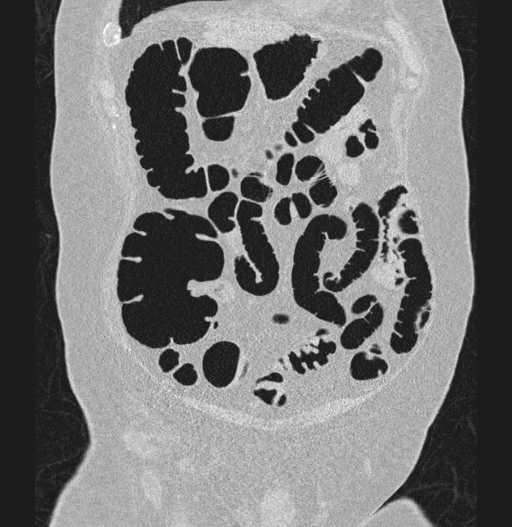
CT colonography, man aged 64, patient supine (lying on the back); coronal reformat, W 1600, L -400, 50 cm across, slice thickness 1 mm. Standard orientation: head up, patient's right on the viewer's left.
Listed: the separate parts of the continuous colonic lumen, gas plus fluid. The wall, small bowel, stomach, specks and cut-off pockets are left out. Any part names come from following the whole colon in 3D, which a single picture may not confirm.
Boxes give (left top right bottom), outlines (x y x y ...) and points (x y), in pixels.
12 separate pieces of colon lumen.
Loop of colon, on the patient's right, at (117 209 223 347): 5.8 cm wide, gas only. Loop of colon, on the patient's right, at outline (180 38 191 43 189 56 177 72 183 77 185 90 171 89 172 93 183 95 184 104 173 109 184 116 188 143 184 153 193 159 184 173 196 173 202 168 206 188 202 197 165 197 159 184 149 183 147 174 153 168 141 165 144 156 136 150 140 140 135 138 137 129 132 125 131 107 126 100 135 61 148 47 157 44 162 51 162 43 170 40 181 61 177 42): 4.6 cm wide, filled with gas. Loop of colon, near the midline, at (188 48 250 116): 4.8 cm wide, gas only. Loop of colon, near the midline, at (203 116 233 140): 2.1 cm wide, no fluid. Loop of colon, on the patient's right, at (203 342 238 387): 3.3 cm wide, gas only. Loop of colon, on the patient's right, at (208 165 228 190): 1.9 cm wide, gas-filled, no fluid. Loop of colon, near the midline, at outline (260 389 267 391 274 389 275 393 272 396 270 403 267 403 261 397 254 393 255 391 258 391): 1.0 cm wide, gas-filled, no fluid. Loop of colon, near the midline, at (261 373 281 381): 0.8 cm wide, no fluid. Loop of colon, on the patient's left, at (285 132 296 145): 0.8 cm wide, gas-filled, no fluid. Loop of colon, on the patient's left, at outline (320 339 323 343 332 342 335 345 334 351 330 351 325 356 327 361 321 365 317 360 313 360 313 368 309 368 305 361 301 361 300 365 304 369 304 372 300 373 296 369 294 369 295 367 293 366 289 356 291 352 293 352 295 356 299 358 302 356 301 351 307 355 311 352 317 354 319 352 318 345 320 343): 1.1 cm wide, gas-filled, no fluid. Loop of colon, on the patient's left, at outline (371 48 381 56 381 65 374 77 366 80 354 69 352 71 363 88 361 97 323 132 317 132 303 122 313 138 302 142 292 125 299 119 298 109 306 108 304 99 310 101 312 98 309 90 314 89 319 93 320 89 316 87 318 80 328 82 332 70 346 65 355 57 362 58): 3.4 cm wide, gas only. Loop of colon, on the patient's left, at outline (360 352 363 353 363 357 365 360 370 361 373 360 375 357 383 360 387 367 384 372 383 373 382 370 379 368 376 371 375 377 362 379 354 378 352 374 351 362 354 356): 1.9 cm wide, gas only.